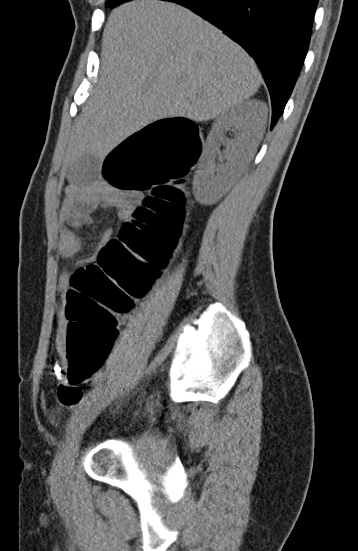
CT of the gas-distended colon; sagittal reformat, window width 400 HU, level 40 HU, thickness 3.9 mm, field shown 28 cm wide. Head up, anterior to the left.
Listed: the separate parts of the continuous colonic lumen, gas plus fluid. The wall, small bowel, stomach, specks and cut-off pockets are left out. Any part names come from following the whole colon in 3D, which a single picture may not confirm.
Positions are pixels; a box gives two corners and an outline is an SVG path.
The fluid lies against the anterior wall of the bowel, so the patient is prone (lying on the front).
The plane lies 6 cm right of the midline. Colon lumen: 6 pieces.
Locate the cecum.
Outline M69 291L85 297L113 317L115 324L112 328L116 331L102 362L87 376L74 382L61 376L79 367L72 360H61L57 348L58 334L69 332L62 328V324L81 323L62 313L69 302Z, 3.4 cm wide, about 10% fluid, not tagged, about 50 HU, up to 11 mm deep, fluid at x1=62 y1=323 x2=69 y2=329, x1=57 y1=332 x2=70 y2=361 and x1=61 y1=374 x2=69 y2=380; cecum near the ascending colon, outline M91 266L97 267L106 279L127 297L130 303L125 309L113 308L73 285V276L81 270L86 272Z, 2.0 cm wide, gas-filled, no fluid.
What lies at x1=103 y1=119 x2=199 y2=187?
Transverse colon running into the right colic (hepatic) flexure, 4.3 cm wide, filled with gas.
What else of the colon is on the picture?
Ascending colon near the cecum, outline M113 241L118 242L138 262L158 271L157 274H152L149 283L141 294L130 293L99 263L100 253Z, 2.4 cm wide, filled with gas.
Ascending colon, outline M150 198L177 206L181 211L174 242L161 266L135 251L120 238L121 230L126 223L142 234H146V230L134 221L149 228L155 227L136 217L140 208L158 217L164 216L145 204Z, 2.3 cm wide, gas-filled, no fluid.
Ascending colon near the right colic (hepatic) flexure, x1=155 y1=187 x2=180 y2=201, 0.9 cm wide, no fluid.